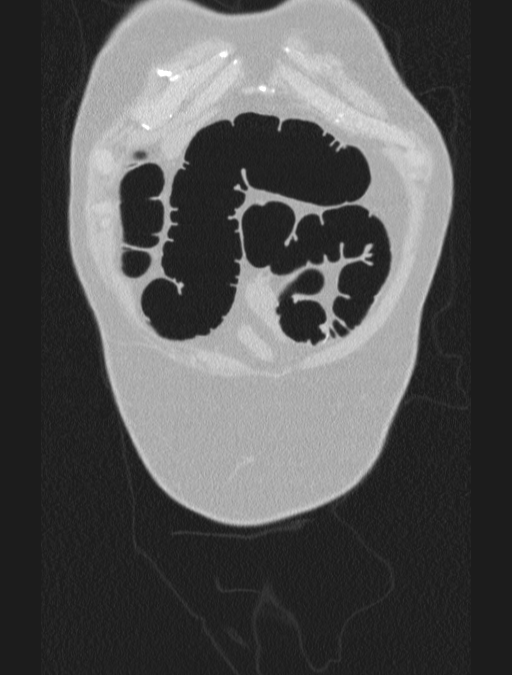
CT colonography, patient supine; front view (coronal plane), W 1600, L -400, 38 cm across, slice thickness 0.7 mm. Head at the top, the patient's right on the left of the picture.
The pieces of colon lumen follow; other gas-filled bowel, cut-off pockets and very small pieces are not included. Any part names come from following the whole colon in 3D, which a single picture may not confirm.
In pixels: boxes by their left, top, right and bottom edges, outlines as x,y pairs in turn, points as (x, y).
The open lumen of the colon shows in 6 places.
1. Transverse colon running into the hepatic flexure, on the patient's right: (l=121, t=164, r=163, b=247); 2.9 cm wide; gas-filled, no fluid.
2. Transverse colon, on the patient's right: (l=123, t=251, r=149, b=276); 1.8 cm wide; gas only.
3. Transverse colon, across the midline: outline (246,113,276,117,279,132,288,119,317,125,323,137,333,138,329,146,338,143,336,153,351,146,362,155,369,182,353,200,321,205,255,187,242,167,246,188,239,183,232,188,243,200,226,216,237,222,233,232,241,252,233,259,239,270,236,282,229,283,235,287,232,302,205,334,163,336,144,312,142,296,155,280,172,283,179,295,185,285,162,265,164,245,174,241,169,230,178,225,171,219,179,209,170,201,174,179,190,164,185,155,200,130,223,121,233,127); 5.2 cm wide; filled with gas.
4. Sigmoid colon, on the patient's left: outline (268,202,280,202,293,213,292,227,283,241,286,248,291,240,298,240,298,224,311,214,318,217,322,226,325,211,357,206,381,223,388,243,388,270,358,323,348,326,333,307,336,298,351,298,339,290,341,271,357,262,372,266,374,263,366,258,373,255,370,251,374,244,367,242,358,255,345,256,345,244,340,241,337,260,331,261,323,253,321,262,308,258,304,264,282,274,273,271,270,264,256,266,247,257,242,220,252,206,263,207); 3.3 cm wide; filled with gas.
5. Sigmoid colon, on the patient's left: outline (308,270,314,270,321,276,322,284,319,290,313,293,294,291,290,297,293,304,298,301,314,301,323,310,325,319,317,327,324,336,313,343,310,338,296,340,288,335,283,330,280,322,281,314,277,311,280,306,280,297); 2.7 cm wide; gas-filled, no fluid.
6. Sigmoid colon, on the patient's left: (l=334, t=322, r=346, b=335); 0.6 cm wide; gas only.